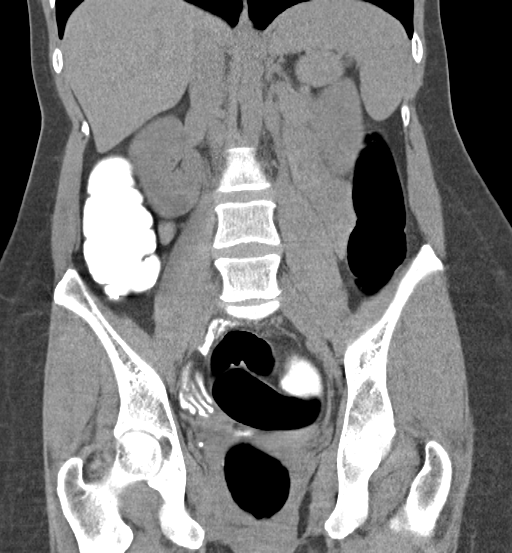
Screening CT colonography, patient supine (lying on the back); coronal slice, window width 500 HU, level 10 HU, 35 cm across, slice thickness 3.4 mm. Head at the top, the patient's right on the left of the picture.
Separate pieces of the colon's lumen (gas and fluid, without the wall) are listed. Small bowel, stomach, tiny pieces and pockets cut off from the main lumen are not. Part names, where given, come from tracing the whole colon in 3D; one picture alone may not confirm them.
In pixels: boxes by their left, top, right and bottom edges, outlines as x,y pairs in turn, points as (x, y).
6 separate pieces of colon lumen.
Ascending colon near the cecum, on the patient's right, at (l=84, t=158, r=159, b=296): 4.4 cm wide, filled with fluid, contrast-tagged, about 430 HU. Sigmoid colon near the rectum, near the midline, at (l=213, t=333, r=270, b=372): 1.8 cm wide, no fluid. Sigmoid colon, near the midline, at outline (235,371,242,371,287,401,299,402,314,411,313,416,293,425,273,428,260,428,235,419,225,412,214,395,216,384): 2.9 cm wide, filled with gas. Rectum, near the midline, at (l=226, t=449, r=287, b=515): 3.5 cm wide, gas-filled, no fluid. Sigmoid colon, on the patient's left, at (l=281, t=362, r=321, b=395): 2.0 cm wide, filled with fluid, contrast-tagged, about 430 HU. Descending colon near the sigmoid colon, on the patient's left, at (l=348, t=146, r=404, b=287): 3.7 cm wide, no fluid.